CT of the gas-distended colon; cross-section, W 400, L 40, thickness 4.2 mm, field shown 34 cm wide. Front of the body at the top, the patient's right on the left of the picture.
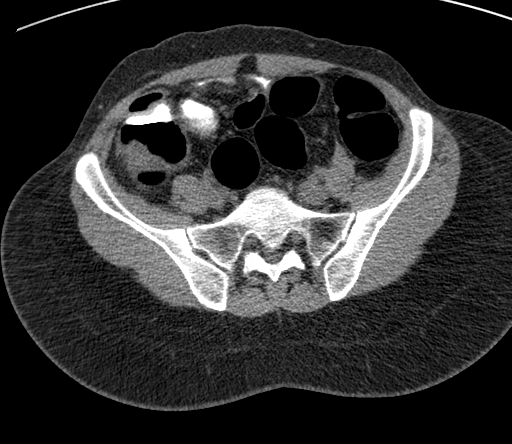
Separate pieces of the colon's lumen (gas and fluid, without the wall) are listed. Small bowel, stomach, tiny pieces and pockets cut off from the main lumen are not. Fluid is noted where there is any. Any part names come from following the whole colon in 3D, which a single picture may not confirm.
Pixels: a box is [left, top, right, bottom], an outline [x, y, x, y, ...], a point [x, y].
Position: prone (lying on the front), as the fluid layers on the front side.
Level: about 4 cm below the top of the iliac crests. Colon lumen: 6 pieces.
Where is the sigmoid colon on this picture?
Near the midline, [213, 139, 256, 186], 2.8 cm wide; near the midline, [257, 118, 302, 165], 2.6 cm wide; near the midline, [271, 79, 314, 114], 2.4 cm wide; on the patient's left, [335, 78, 383, 110], 2.0 cm wide.
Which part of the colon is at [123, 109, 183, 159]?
Cecum, 1.8 cm wide, 30% of it is fluid, tagged bright, near 1280 HU, up to 12 mm deep, fluid at [127, 109, 169, 126].
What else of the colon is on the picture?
Sigmoid-descending junction, on the patient's left, [342, 115, 395, 157], 2.7 cm wide.
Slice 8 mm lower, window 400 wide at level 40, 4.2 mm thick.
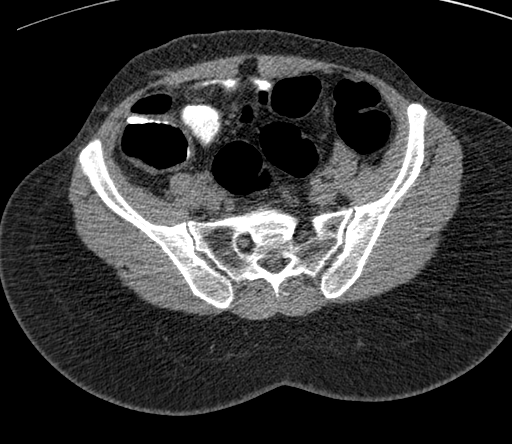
The open lumen of the colon shows in 5 places.
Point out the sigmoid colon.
Near the midline, [214, 143, 259, 192], 2.7 cm wide; near the midline, [262, 124, 315, 175], 2.3 cm wide; on the patient's left, [273, 77, 319, 115], 2.4 cm wide; sigmoid colon near the descending colon, on the patient's left, [335, 82, 388, 151], 2.3 cm wide.
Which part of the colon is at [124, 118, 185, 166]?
Cecum, 2.6 cm wide, fluid fills about 5%, tagged (1090 HU), up to 5 mm deep, fluid at [129, 118, 147, 125].
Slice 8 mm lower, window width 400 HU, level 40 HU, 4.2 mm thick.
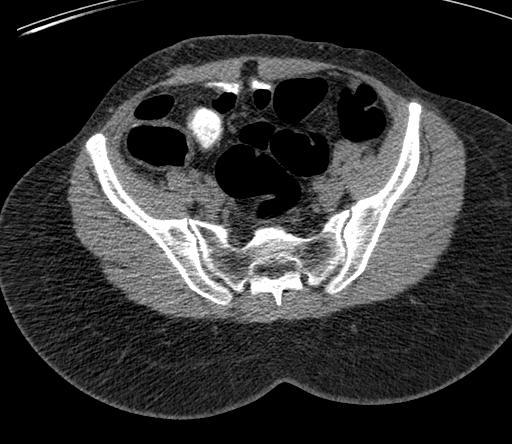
The open lumen of the colon shows in 5 places.
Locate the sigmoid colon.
Sigmoid colon near the rectum, near the midline, outline [239, 146, 250, 151, 257, 162, 261, 158, 268, 159, 292, 181, 297, 189, 292, 199, 275, 206, 273, 205, 283, 196, 279, 191, 239, 196, 229, 193, 217, 175, 218, 165, 226, 153], 2.7 cm wide; on the patient's left, [273, 133, 325, 173], 1.9 cm wide; on the patient's left, [275, 80, 324, 121], 2.4 cm wide; sigmoid colon near the descending colon, on the patient's left, [341, 87, 383, 137], 1.7 cm wide.
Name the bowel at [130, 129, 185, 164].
Cecum, 2.2 cm wide.